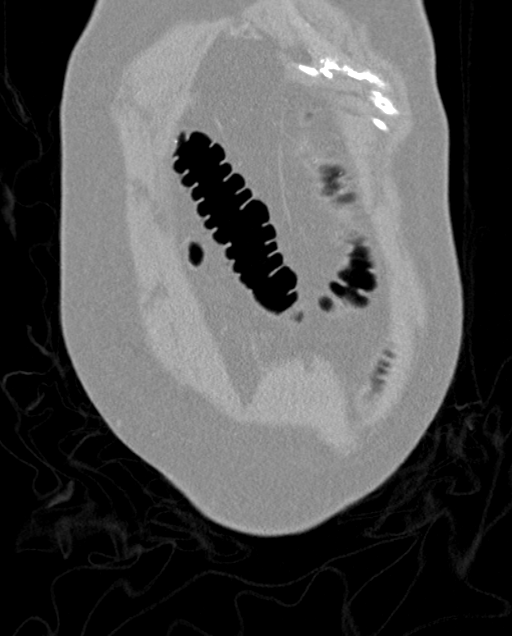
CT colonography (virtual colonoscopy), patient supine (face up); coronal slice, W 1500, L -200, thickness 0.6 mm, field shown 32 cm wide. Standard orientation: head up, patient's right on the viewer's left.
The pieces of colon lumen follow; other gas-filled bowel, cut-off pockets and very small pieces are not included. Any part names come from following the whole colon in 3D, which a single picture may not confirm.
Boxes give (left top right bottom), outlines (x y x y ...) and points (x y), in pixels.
Colon lumen: 2 pieces.
1. Transverse colon, near the midline: outline (195 132 209 139 209 148 215 143 222 148 218 164 230 166 223 182 233 174 243 179 233 194 248 189 250 196 238 209 253 200 266 207 268 219 260 226 271 225 274 237 263 243 276 247 266 256 281 256 267 277 284 266 295 276 285 294 294 292 295 300 285 309 268 309 242 281 235 258 227 256 232 242 217 241 218 227 205 226 211 215 198 211 205 198 195 200 192 193 199 183 185 185 190 170 174 168 182 134 186 142); 2.2 cm wide; no fluid.
2. Transverse colon, on the patient's left: outline (356 250 360 250 364 253 363 259 369 264 365 270 372 276 373 282 371 288 366 289 356 287 354 289 357 295 364 299 362 302 356 301 355 297 349 292 339 295 333 291 331 287 332 283 336 283 344 288 349 287 349 283 341 275 345 271 352 269 352 260 356 257 353 255 358 251); 1.3 cm wide; gas-filled, no fluid.